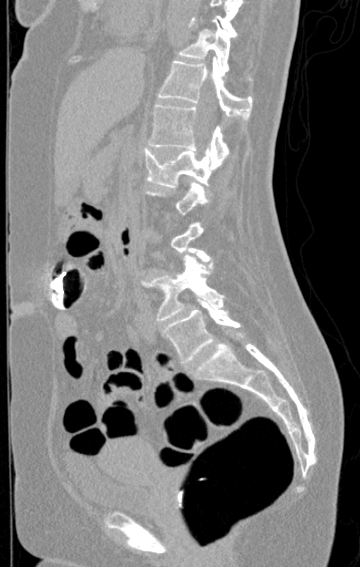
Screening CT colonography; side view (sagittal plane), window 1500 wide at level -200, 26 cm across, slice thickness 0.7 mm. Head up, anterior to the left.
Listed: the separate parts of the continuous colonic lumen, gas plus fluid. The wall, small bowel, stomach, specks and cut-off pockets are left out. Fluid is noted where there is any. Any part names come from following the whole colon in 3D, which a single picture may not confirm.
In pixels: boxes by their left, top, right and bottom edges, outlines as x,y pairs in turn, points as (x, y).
Position: prone, as the fluid layers on the anterior side.
The plane lies 1 cm right of the midline. 4 separate pieces of colon lumen.
Transverse colon at (l=51, t=269, r=80, b=308): 1.7 cm wide, about 50% fluid, tagged (990 HU), fluid at (l=51, t=269, r=72, b=308). Sigmoid colon at (l=165, t=406, r=206, b=449): 2.4 cm wide. Rectum at outline (256,417,272,421,284,437,292,458,291,480,270,504,239,518,224,535,201,545,182,511,182,487,199,455): 5.8 cm wide, gas-filled; some tagged residue lies along the wall. Sigmoid colon at (l=201, t=389, r=240, b=424): 2.4 cm wide.